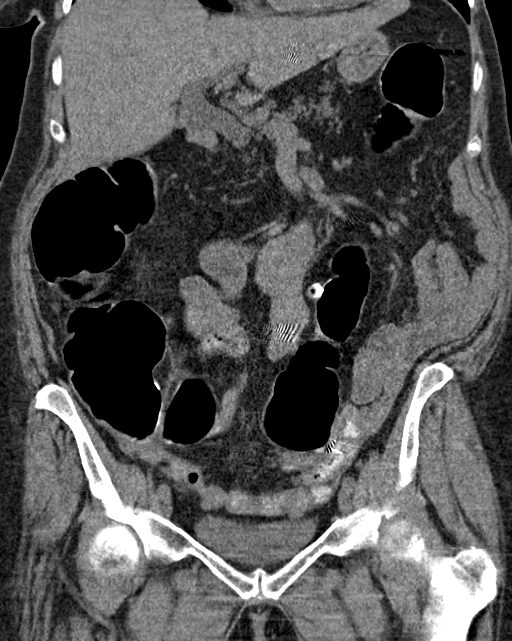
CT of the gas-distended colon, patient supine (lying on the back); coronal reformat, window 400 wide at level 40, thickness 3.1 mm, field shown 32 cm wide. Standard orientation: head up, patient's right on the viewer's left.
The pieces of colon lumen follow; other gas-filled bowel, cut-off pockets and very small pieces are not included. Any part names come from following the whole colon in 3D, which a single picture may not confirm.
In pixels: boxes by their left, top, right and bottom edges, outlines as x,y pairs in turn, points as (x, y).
Colon lumen: 7 pieces.
Colon, on the patient's right, at (l=33, t=161, r=150, b=278): 4.7 cm wide, filled with gas. Colon, on the patient's right, at (l=65, t=302, r=163, b=434): 5.0 cm wide, filled with gas. Colon, on the patient's right, at (l=166, t=383, r=212, b=440): 2.5 cm wide, filled with gas. Colon, on the patient's left, at (l=267, t=343, r=336, b=448): 3.9 cm wide, gas-filled, no fluid. Colon, on the patient's left, at outline (344,249,355,249,360,253,363,258,361,261,366,267,367,279,354,324,342,338,335,338,325,332,320,323,318,303,326,285,343,277,333,266): 2.5 cm wide, gas, with bright residue at its wall. Colon, on the patient's left, at outline (390,107,394,107,399,113,401,113,405,123,403,128,396,129,394,136,386,136,377,130,379,127,390,128,392,126,389,120,384,117,386,114,385,111): 0.8 cm wide, filled with gas. Colon, on the patient's left, at (l=383, t=45, r=442, b=114): 3.4 cm wide, gas only.